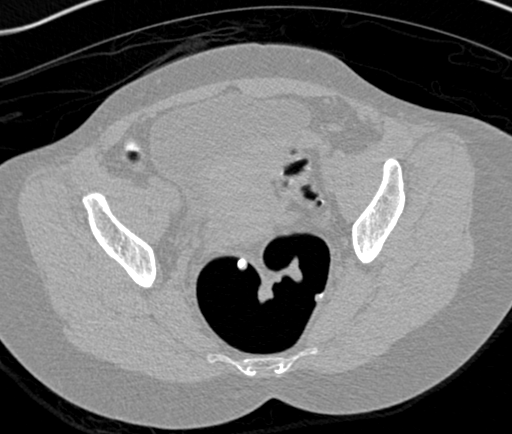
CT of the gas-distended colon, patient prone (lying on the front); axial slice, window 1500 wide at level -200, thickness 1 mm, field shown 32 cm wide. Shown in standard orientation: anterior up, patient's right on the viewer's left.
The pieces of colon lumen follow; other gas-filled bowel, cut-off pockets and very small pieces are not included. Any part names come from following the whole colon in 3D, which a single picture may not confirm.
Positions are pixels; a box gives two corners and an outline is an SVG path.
The slice lies about 9 cm below the iliac crests. One piece of colon lumen.
1. Sigmoid colon near the rectum, across the midline: outline M304 234L324 242L329 261L324 287L313 295L314 306L298 338L289 347L266 353L244 351L228 343L201 311L197 297L201 271L213 260L226 257L235 258L240 271L249 264L258 275L256 298L263 304L274 297L273 286L284 277L296 283L303 279L297 255L277 270L269 268L264 260L267 246L277 238Z; 3.6 cm wide; gas, with bright residue at its wall.